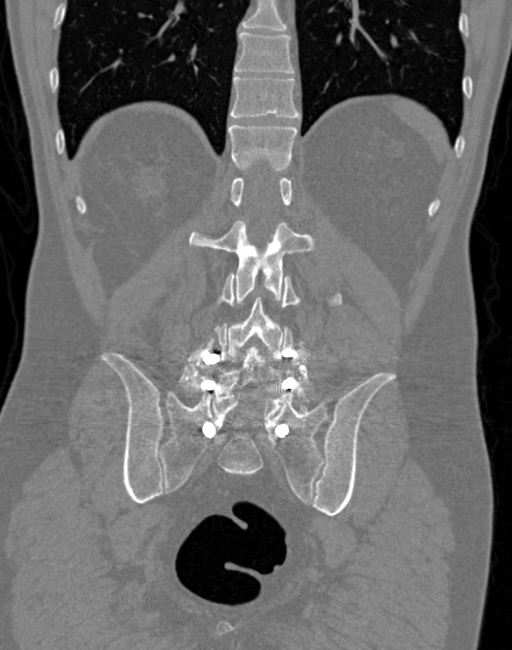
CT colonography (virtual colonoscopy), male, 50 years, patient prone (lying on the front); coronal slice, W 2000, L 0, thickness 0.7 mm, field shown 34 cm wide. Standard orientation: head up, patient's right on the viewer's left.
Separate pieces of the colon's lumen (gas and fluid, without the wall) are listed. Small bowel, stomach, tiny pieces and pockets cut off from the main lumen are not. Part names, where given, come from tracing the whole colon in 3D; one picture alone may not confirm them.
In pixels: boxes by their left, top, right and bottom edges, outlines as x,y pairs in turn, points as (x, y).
The open lumen of the colon shows in one place.
1. Rectum, near the midline: (l=176, t=502, r=285, b=604); 3.1 cm wide; filled with gas.